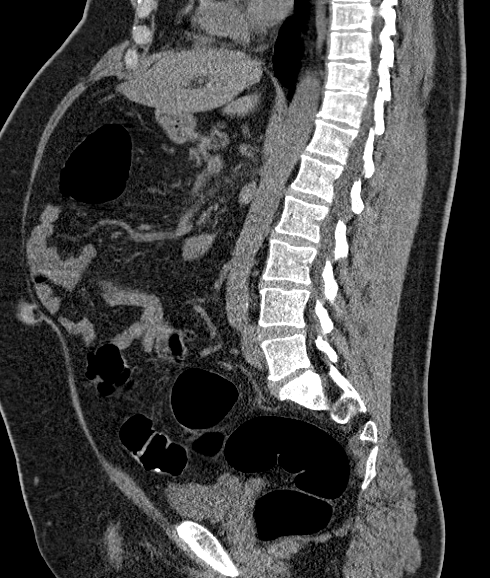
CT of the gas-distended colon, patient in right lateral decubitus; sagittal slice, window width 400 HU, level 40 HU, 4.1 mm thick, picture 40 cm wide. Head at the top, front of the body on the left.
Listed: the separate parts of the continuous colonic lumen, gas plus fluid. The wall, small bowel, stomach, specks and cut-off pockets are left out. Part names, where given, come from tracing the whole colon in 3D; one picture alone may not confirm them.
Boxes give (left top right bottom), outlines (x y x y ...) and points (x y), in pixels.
The plane lies in the midline. Colon lumen: 8 pieces.
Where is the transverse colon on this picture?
(61 125 129 201), 4.5 cm wide, gas-filled, no fluid.
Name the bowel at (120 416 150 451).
Sigmoid colon, 2.1 cm wide, filled with gas.
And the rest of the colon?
Sigmoid colon, outline (106 347 114 348 117 351 118 357 122 362 113 382 109 382 102 371 90 369 90 360 99 355 101 353 101 350), 1.9 cm wide, gas only.
Sigmoid colon, outline (157 436 164 437 161 456 163 458 168 453 172 445 182 450 185 457 185 463 179 472 176 473 167 469 161 469 158 466 146 469 142 458), 1.7 cm wide, no fluid.
Sigmoid colon, (172 369 237 426), 4.4 cm wide, filled with gas.
Sigmoid colon, (200 438 218 451), 1.1 cm wide, gas only.
Rectum near the sigmoid colon, outline (261 417 306 423 335 442 344 454 347 469 341 491 326 497 301 488 297 477 308 470 284 468 279 463 279 452 267 469 244 470 232 465 226 456 230 437 246 422), 3.8 cm wide, gas-filled, no fluid.
Rectum, (256 491 328 538), 3.5 cm wide, no fluid.